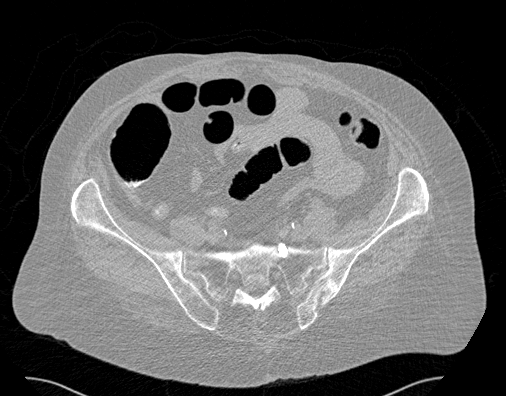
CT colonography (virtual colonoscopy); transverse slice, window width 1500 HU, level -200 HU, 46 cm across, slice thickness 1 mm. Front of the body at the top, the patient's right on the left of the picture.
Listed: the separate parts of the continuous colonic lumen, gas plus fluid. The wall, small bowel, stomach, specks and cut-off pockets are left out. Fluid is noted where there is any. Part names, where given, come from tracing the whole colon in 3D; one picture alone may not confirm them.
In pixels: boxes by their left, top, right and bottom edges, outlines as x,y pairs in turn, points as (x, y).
Patient supine (lying on the back): fluid settles along the back wall.
The slice lies about 6 cm below the iliac crests. 5 separate pieces of colon lumen.
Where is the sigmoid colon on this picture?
Near the midline, outline (275,145,281,164,280,169,273,172,266,181,259,183,258,187,247,196,243,196,243,199,231,196,229,191,235,176,242,171,246,174,248,170,245,166,249,160,258,155,262,149,273,148), 2.3 cm wide; on the patient's left, (l=280, t=138, r=309, b=165), 2.0 cm wide; on the patient's left, (l=340, t=113, r=350, b=124), 0.9 cm wide; on the patient's left, outline (362,119,365,119,376,126,378,129,379,133,377,144,374,147,368,147,365,143,359,140,357,141,364,129,364,125,361,120), 1.6 cm wide.
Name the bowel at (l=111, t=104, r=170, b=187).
Cecum, 4.5 cm wide, 5% of it is fluid, contrast-tagged, about 320 HU, up to 9 mm deep, fluid at (l=122, t=178, r=145, b=187).